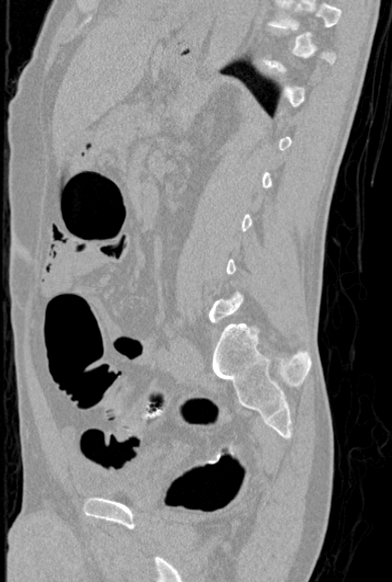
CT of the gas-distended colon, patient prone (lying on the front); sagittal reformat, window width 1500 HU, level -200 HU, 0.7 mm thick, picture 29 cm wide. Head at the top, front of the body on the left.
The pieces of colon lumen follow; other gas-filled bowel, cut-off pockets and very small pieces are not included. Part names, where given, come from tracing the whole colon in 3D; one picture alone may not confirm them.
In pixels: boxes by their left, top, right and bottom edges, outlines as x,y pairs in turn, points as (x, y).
The plane lies 3 cm left of the midline. The open lumen of the colon shows in 5 places.
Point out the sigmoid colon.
Outline (65,294,85,301,101,338,102,354,85,366,83,372,102,365,108,366,108,373,120,372,101,398,85,408,78,406,79,401,72,399,71,392,68,394,60,388,49,367,46,310,53,298), 4.0 cm wide, gas-filled, no fluid; outline (89,430,102,432,103,443,106,447,110,444,111,435,118,443,128,441,132,437,136,438,138,445,131,447,135,454,126,459,120,467,116,468,112,465,107,467,96,462,86,456,81,448,82,435), 1.7 cm wide, gas-filled, no fluid.
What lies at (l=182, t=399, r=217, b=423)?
Rectosigmoid region, 1.7 cm wide, no fluid.
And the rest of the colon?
Transverse colon, (l=61, t=172, r=124, b=239), 4.5 cm wide, filled with gas.
Rectum, outline (227,455,237,461,243,469,243,476,234,496,226,504,213,510,203,510,166,503,167,492,175,480,195,468,214,465,222,456), 3.2 cm wide, gas-filled; some tagged residue lies along the wall.